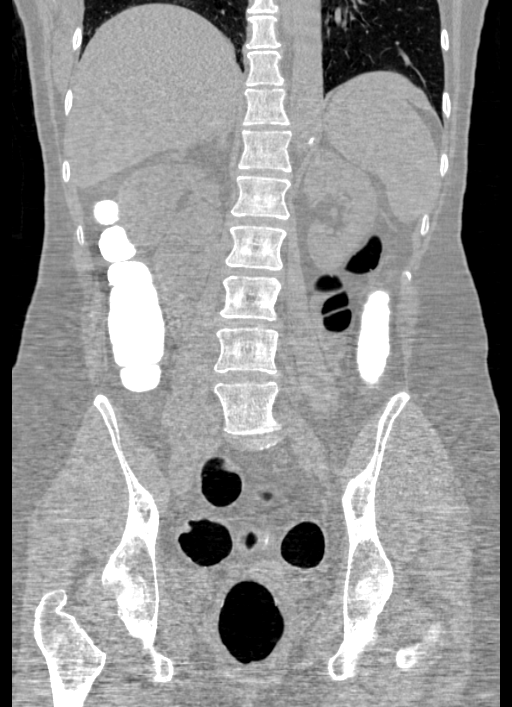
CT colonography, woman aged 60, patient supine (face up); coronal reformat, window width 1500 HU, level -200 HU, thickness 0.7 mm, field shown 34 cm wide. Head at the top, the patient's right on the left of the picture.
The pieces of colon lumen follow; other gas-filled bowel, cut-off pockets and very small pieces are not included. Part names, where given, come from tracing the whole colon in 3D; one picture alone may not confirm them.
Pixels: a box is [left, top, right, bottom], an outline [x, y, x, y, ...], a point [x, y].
Colon lumen: 7 pieces.
| Part | Side | Place | Width | Content |
| --- | --- | --- | --- | --- |
| ascending colon | on the patient's right | [93, 200, 119, 224] | 1.7 cm | filled with fluid, contrast-tagged, about 2180 HU |
| ascending colon | on the patient's right | outline [111, 226, 122, 227, 134, 246, 136, 251, 129, 260, 148, 269, 163, 319, 163, 354, 157, 362, 159, 379, 145, 391, 132, 391, 122, 382, 123, 367, 115, 361, 109, 336, 109, 296, 113, 286, 108, 280, 108, 269, 112, 263, 102, 255, 99, 239] | 3.7 cm | fluid-filled, almost no gas, tagged bright, near 1490 HU |
| sigmoid colon | on the patient's right | [179, 520, 231, 566] | 2.7 cm | filled with gas |
| sigmoid colon | near the midline | [202, 459, 240, 505] | 2.2 cm | filled with gas |
| rectum | near the midline | [219, 582, 282, 662] | 4.1 cm | filled with gas |
| sigmoid colon | on the patient's left | [281, 523, 323, 567] | 2.6 cm | no fluid |
| descending colon | on the patient's left | [357, 292, 389, 385] | 2.0 cm | fluid-filled, almost no gas, tagged bright, near 1290 HU |